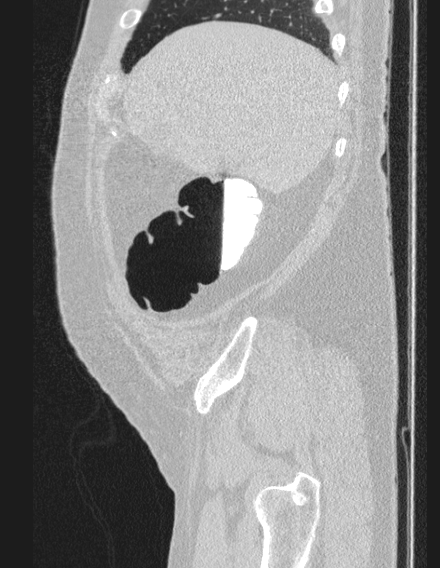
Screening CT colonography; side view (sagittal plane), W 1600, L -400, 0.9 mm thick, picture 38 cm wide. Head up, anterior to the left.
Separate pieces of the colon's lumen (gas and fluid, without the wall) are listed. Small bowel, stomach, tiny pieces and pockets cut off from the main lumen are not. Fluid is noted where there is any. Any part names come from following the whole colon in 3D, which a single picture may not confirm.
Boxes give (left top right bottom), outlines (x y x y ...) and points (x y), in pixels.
The fluid lies against the back wall of the bowel, so the patient is supine (face up).
The plane lies 14 cm right of the midline. One piece of colon lumen.
Colonic loop at outline (200 178 220 186 225 181 246 181 255 187 262 209 253 236 237 263 218 271 208 283 198 281 197 291 191 291 182 306 156 310 143 295 144 308 132 295 127 279 129 250 142 232 150 245 154 242 149 226 163 213 172 211 179 226 183 222 180 211 189 218 195 217 187 204 179 204 179 195 184 186): 5.4 cm wide, fluid fills about 25%, tagged bright, near 900 HU, up to 39 mm deep, fluid at (218 181 262 271).